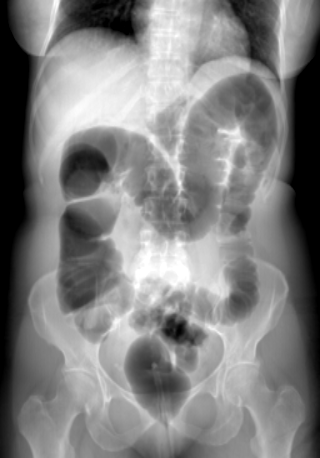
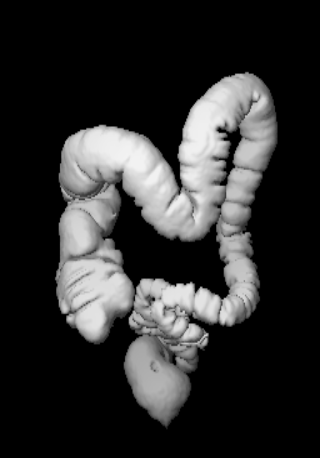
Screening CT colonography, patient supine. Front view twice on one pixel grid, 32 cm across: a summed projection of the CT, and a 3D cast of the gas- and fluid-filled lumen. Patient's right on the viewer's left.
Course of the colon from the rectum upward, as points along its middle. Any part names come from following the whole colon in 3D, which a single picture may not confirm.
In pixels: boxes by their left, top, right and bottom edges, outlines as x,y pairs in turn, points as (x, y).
Rectum: (167, 418) -> (169, 385) -> (143, 363) -> (151, 351).
Upper rectum or lowest sigmoid colon: (151, 351) -> (181, 354) -> (185, 345).
Sigmoid colon: (185, 345) -> (167, 326) -> (141, 317) -> (144, 295) -> (167, 303) -> (175, 319) -> (198, 340) -> (191, 335) -> (160, 314) -> (187, 297) -> (221, 316).
Junction of the sigmoid and descending colon: (221, 316) -> (243, 299) -> (241, 268) -> (235, 250).
Descending colon: (235, 250) -> (234, 215) -> (245, 178) -> (260, 142) -> (256, 103).
Splenic flexure: (256, 103) -> (233, 93) -> (216, 110).
Transverse colon: (216, 110) -> (201, 143) -> (202, 182) -> (199, 218) -> (166, 211) -> (149, 177) -> (133, 154).
Hepatic flexure: (133, 154) -> (97, 150) -> (78, 170).
Ascending colon: (78, 170) -> (87, 179) -> (95, 212) -> (78, 236).
Upper cecum or lowest ascending colon: (78, 236) -> (89, 273).
Cecum: (89, 273) -> (97, 297) -> (98, 306).
Centerline length 144 cm. It holds 1,400 mL of gas and 90 mL of fluid. The largest share of the fluid, 40 mL, is in the ascending colon. Widest in the hepatic flexure, 4.4 cm. The splenic flexure is 17 cm and the hepatic flexure 11 cm above the top of the iliac crests.